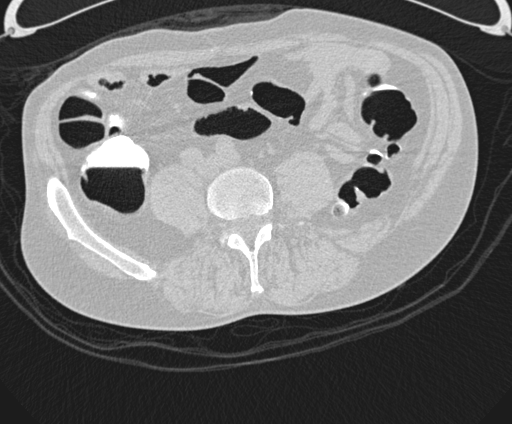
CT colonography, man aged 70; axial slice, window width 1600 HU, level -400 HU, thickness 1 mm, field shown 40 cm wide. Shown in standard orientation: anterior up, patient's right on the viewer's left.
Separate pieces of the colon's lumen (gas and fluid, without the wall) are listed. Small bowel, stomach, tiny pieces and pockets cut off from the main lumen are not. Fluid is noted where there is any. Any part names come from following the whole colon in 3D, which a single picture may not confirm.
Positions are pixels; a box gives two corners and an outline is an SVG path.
Position: prone (lying on the front), as the fluid layers on the front side.
Level: about 1 cm below the iliac crests. The open lumen of the colon shows in 6 places.
Cecum, on the patient's right, at x1=81 y1=135 x2=145 y2=212: 4.1 cm wide, about 40% fluid, tagged bright, near 1360 HU, up to 28 mm deep, fluid at x1=85 y1=135 x2=145 y2=170. Sigmoid colon, near the midline, at outline M259 83H270L273 86L290 90L302 98L304 105L299 115L298 123L293 124L289 122L294 119L292 114L285 117L277 115L261 106L253 98V88Z: 2.2 cm wide. Sigmoid-descending junction, on the patient's left, at outline M362 168H371L380 174L385 172L389 184L376 196L370 197L356 185H353L354 199L357 203L351 207L339 196V193L342 186L352 179L356 171Z: 1.9 cm wide, gas, with bright residue at its wall. Sigmoid colon, on the patient's left, at x1=362 y1=90 x2=415 y2=139: 2.9 cm wide, gas-filled; some tagged residue lies along the wall. Sigmoid-descending junction, on the patient's left, at x1=368 y1=155 x2=380 y2=163: 0.6 cm wide, gas-filled; some tagged residue lies along the wall. Sigmoid colon, on the patient's left, at x1=388 y1=144 x2=398 y2=155: 0.7 cm wide.